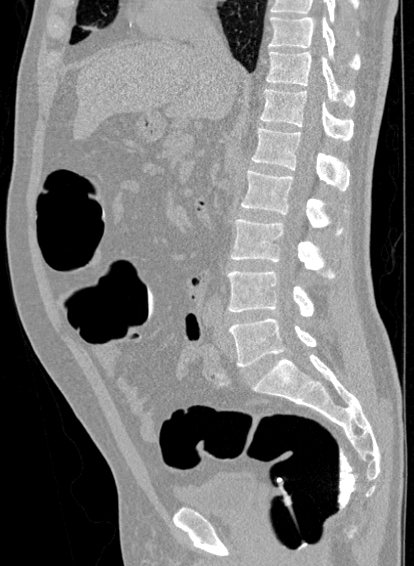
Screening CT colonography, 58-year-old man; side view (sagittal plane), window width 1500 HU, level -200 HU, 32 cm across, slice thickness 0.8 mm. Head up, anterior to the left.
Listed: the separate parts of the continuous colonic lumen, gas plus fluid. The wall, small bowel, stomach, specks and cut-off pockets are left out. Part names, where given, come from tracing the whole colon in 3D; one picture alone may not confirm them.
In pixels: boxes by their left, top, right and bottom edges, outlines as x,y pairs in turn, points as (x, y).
Position: supine, as the fluid layers on the posterior side.
The plane lies in the midline. The open lumen of the colon shows in 4 places.
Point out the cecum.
Outline (117,261,130,263,141,283,149,289,152,312,141,323,129,324,122,337,101,343,89,342,81,336,79,326,75,328,69,321,65,304,75,293,96,287), 4.2 cm wide, a little fluid, tagged bright, near 540 HU, up to 5 mm deep, fluid at (l=146, t=288, r=152, b=316).
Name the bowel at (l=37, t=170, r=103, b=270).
Transverse colon, 5.1 cm wide, no fluid.
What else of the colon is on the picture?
Sigmoid colon near the rectum, (l=160, t=405, r=251, b=469), 3.3 cm wide, filled with gas.
Rectum near the sigmoid colon, outline (276,415,308,419,325,429,343,450,353,476,347,503,324,519,319,538,314,542,302,538,293,549,278,537,271,517,272,502,281,496,280,501,300,531,292,494,284,486,288,479,275,476,275,485,270,471,294,452,285,450,268,461,247,453,260,421), 5.0 cm wide, 10% of it is fluid, tagged bright, near 1020 HU, up to 14 mm deep, fluid at (l=336, t=448, r=353, b=509).